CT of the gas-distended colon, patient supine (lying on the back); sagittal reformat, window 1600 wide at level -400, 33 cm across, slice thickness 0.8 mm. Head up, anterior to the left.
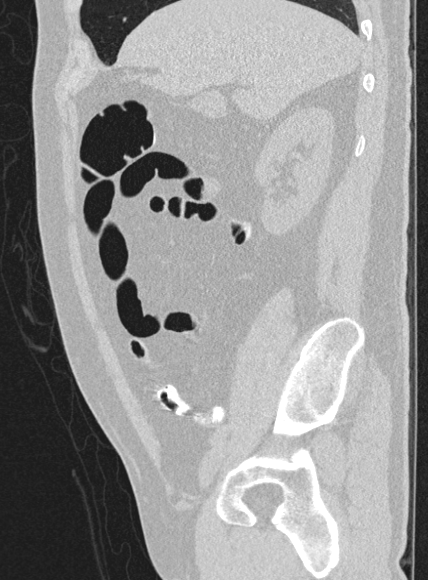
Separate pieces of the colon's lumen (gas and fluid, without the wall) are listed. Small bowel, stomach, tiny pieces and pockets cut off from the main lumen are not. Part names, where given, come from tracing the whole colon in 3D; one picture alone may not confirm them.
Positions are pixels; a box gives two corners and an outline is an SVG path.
The plane lies 8 cm right of the midline. 2 separate pieces of colon lumen.
1. Transverse colon running into the right colic (hepatic) flexure: x1=80 y1=101 x2=152 y2=175; 3.5 cm wide; filled with gas.
2. Transverse colon: x1=82 y1=168 x2=96 y2=181; 0.7 cm wide; gas-filled, no fluid.